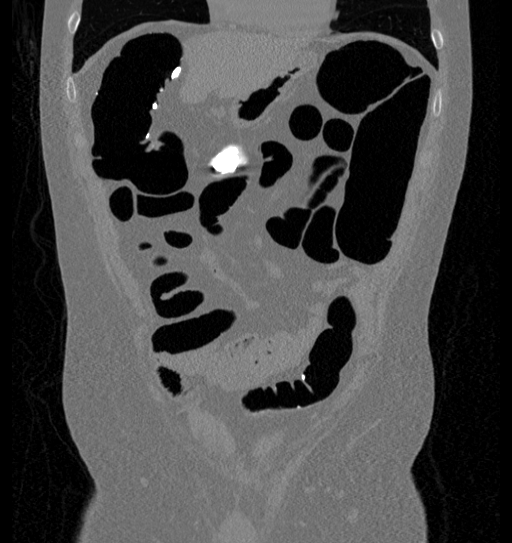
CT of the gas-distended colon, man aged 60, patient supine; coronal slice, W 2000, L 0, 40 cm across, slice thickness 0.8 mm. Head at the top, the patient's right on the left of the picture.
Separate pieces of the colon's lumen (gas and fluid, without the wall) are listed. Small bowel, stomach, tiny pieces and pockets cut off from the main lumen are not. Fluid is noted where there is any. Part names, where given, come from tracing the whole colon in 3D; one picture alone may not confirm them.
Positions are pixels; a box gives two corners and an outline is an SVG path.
Colon lumen: 5 pieces.
Transverse colon running into the right colic (hepatic) flexure, on the patient's right, at x1=92 y1=34 x2=187 y2=194: 4.4 cm wide, gas, with bright residue at its wall. Transverse colon, on the patient's right, at x1=211 y1=144 x2=242 y2=174: 1.8 cm wide, 90% of it is fluid, tagged (3070 HU), fluid at x1=211 y1=149 x2=242 y2=174. Sigmoid colon near the descending colon, on the patient's left, at outline M340 297L349 302L354 325L350 331L349 357L339 369L332 390L324 398L303 406L279 405L254 410L245 406L243 399L249 391L258 388L264 391L269 387L276 395V384L280 382L289 383L294 390V382L298 380L314 393L304 372L311 364L310 352L317 338L323 331L333 328L328 322V309Z: 2.9 cm wide, gas-filled; some tagged residue lies along the wall. Left colic (splenic) flexure running into the transverse colon, on the patient's left, at outline M356 41L386 44L396 50L409 67L420 68L421 72L406 76L363 111L345 113L321 95L317 76L328 53Z: 4.9 cm wide. Descending colon near the left colic (splenic) flexure, on the patient's left, at outline M425 75L429 78L425 113L416 136L399 216L393 232L385 239L390 246L381 259L372 263L360 261L346 255L336 237L358 128L368 113L404 85Z: 4.8 cm wide.